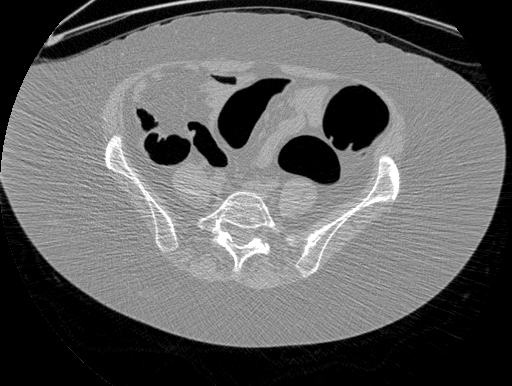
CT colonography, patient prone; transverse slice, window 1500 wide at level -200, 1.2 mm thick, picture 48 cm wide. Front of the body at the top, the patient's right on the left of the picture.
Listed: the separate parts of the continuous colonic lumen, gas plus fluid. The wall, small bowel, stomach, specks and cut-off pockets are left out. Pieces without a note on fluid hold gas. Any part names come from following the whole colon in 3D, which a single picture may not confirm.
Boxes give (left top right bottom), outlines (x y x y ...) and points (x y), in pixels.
Height: about 3 cm below the top of the iliac crests. Colon lumen: 4 pieces.
1. Colon, on the patient's right: (145 134 189 164); 2.3 cm wide.
2. Colon, near the midline: outline (264 79 289 81 280 91 270 96 245 143 240 147 233 147 220 132 218 125 220 113 237 91); 3.3 cm wide.
3. Colon, on the patient's left: (278 136 339 183); 3.7 cm wide.
4. Colon, on the patient's left: (323 85 388 150); 5.2 cm wide.